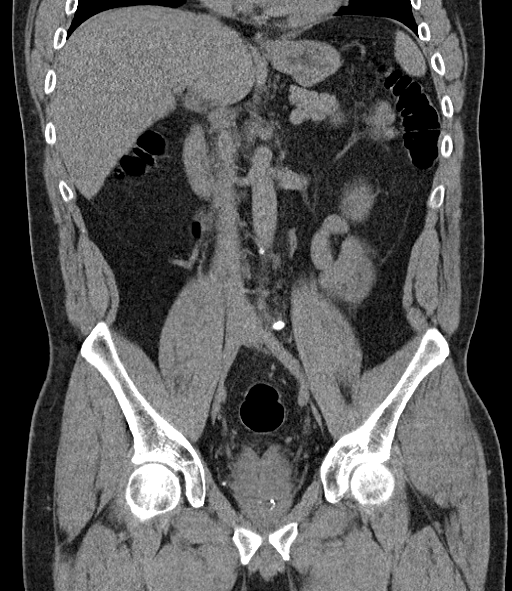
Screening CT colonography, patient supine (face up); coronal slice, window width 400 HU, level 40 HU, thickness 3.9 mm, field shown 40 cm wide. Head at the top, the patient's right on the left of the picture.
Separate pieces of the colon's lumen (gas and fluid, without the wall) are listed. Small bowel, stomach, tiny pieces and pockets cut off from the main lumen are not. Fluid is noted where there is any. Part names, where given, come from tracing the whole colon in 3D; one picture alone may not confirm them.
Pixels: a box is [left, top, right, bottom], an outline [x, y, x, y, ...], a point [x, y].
6 separate pieces of colon lumen.
| Part | Side | Place | Width |
| --- | --- | --- | --- |
| ascending colon | on the patient's right | [122, 158, 140, 173] | 0.9 cm |
| ascending colon near the right colic (hepatic) flexure | on the patient's right | [139, 133, 161, 152] | 1.4 cm |
| upper rectum or lowest sigmoid colon | near the midline | [241, 386, 282, 429] | 2.5 cm |
| descending colon near the splenic flexure | on the patient's left | [394, 77, 409, 93] | 0.5 cm |
| descending colon | on the patient's left | outline [414, 83, 419, 87, 418, 94, 423, 95, 427, 102, 427, 106, 435, 113, 436, 119, 434, 122, 438, 124, 438, 126, 413, 127, 406, 129, 405, 120, 413, 117, 414, 113, 409, 111, 402, 114, 406, 110, 406, 107, 403, 106, 399, 109, 399, 103, 401, 96] | 1.6 cm |
| descending colon | on the patient's left | [405, 131, 437, 166] | 1.7 cm |